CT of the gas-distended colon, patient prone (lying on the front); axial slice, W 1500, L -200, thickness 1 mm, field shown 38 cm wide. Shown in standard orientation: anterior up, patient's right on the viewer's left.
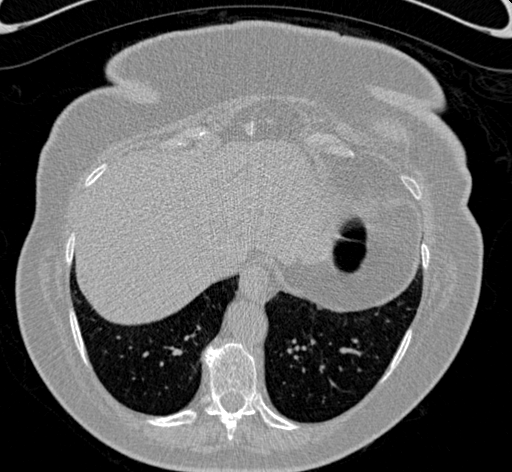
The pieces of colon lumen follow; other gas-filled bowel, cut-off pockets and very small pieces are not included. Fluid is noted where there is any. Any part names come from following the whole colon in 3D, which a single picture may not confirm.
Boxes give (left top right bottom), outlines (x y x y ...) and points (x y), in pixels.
Height: about 18 cm above the iliac crests. One piece of colon lumen.
Colonic loop, on the patient's left, at (334 227 365 271): 1.9 cm wide.
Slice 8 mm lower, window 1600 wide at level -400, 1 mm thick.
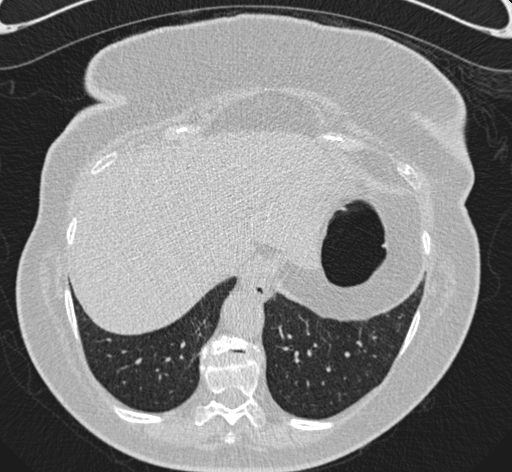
The open lumen of the colon shows in one place.
Colonic loop, on the patient's left, at (322 202 385 286): 4.3 cm wide.
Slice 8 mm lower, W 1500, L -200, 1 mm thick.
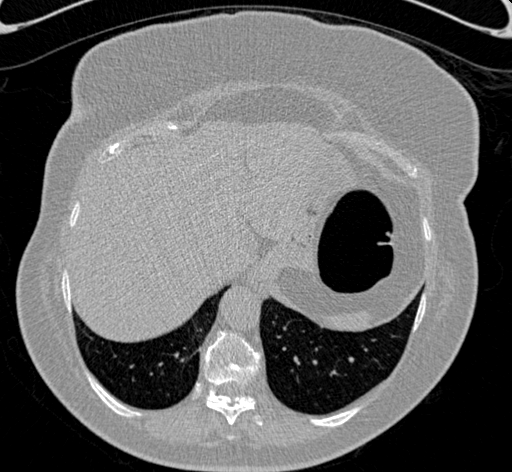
Colon lumen: one piece.
Colonic loop, on the patient's left, at (318 191 392 292): 4.6 cm wide.